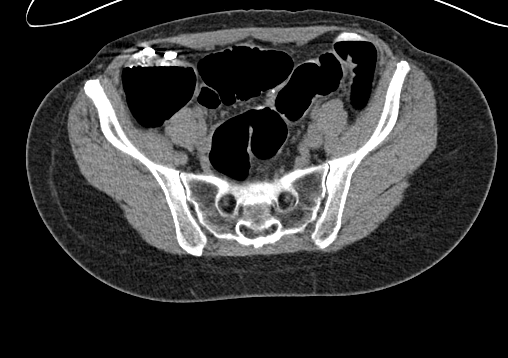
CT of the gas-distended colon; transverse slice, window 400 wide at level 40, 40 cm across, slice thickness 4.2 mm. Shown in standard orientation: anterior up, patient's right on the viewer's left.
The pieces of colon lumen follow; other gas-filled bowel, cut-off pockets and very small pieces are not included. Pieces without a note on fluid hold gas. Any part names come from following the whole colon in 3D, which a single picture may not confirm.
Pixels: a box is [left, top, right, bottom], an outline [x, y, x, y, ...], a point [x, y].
The fluid lies against the front wall of the bowel, so the patient is prone.
The slice lies about 6 cm below the iliac crests. 5 separate pieces of colon lumen.
Cecum, on the patient's right, at [123, 48, 194, 124]: 4.8 cm wide, 25% of it is fluid, about 180 HU, up to 18 mm deep, fluid at [124, 48, 188, 70]. Transverse colon, near the midline, at [203, 47, 291, 103]: 3.5 cm wide. Sigmoid colon, near the midline, at outline [266, 108, 275, 113, 285, 126, 285, 137, 276, 150, 265, 156, 256, 154, 252, 148, 255, 129, 247, 121, 244, 150, 247, 167, 244, 172, 235, 174, 216, 167, 210, 157, 216, 131, 232, 119, 250, 111, 262, 112]: 2.6 cm wide. Sigmoid colon, on the patient's left, at outline [327, 54, 333, 56, 340, 69, 335, 87, 326, 93, 314, 92, 299, 116, 288, 117, 277, 107, 279, 94, 288, 85, 299, 67, 313, 64, 320, 69, 323, 67, 321, 57]: 2.3 cm wide. Sigmoid colon near the descending colon, on the patient's left, at outline [366, 32, 374, 37, 372, 46, 375, 56, 367, 81, 365, 95, 358, 100, 355, 96, 354, 86, 359, 76, 356, 70, 361, 65, 358, 61, 354, 61, 354, 57, 348, 51, 343, 57, 340, 55, 335, 45, 341, 34, 362, 34]: 2.0 cm wide, fluid fills about 25%, near 190 HU, up to 10 mm deep, fluid at [337, 32, 374, 44].